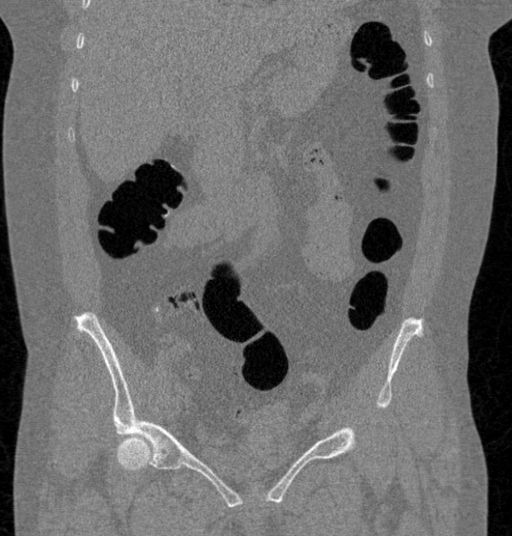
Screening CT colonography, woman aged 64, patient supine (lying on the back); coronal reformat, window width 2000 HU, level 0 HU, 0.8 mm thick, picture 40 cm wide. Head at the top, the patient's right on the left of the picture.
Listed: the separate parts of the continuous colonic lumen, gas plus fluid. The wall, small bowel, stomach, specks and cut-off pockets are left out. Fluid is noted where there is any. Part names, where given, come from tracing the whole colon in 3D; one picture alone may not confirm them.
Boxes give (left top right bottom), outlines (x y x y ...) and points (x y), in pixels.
10 separate pieces of colon lumen.
1. Loop of colon, on the patient's right: outline (159 160 181 176 175 187 181 199 174 207 165 201 161 203 166 210 160 214 163 226 148 225 156 234 152 242 145 243 137 238 132 246 136 251 114 257 100 242 100 230 115 233 113 227 100 223 101 209 114 200 113 193 125 181 137 180 135 173 140 166 153 166); 3.6 cm wide.
2. Loop of colon, near the midline: outline (222 265 228 269 223 275 236 280 239 285 235 300 241 302 261 326 256 333 243 341 230 339 220 333 203 306 207 283 216 278 213 275 216 272 214 271 217 270 217 266); 2.8 cm wide.
3. Loop of colon, near the midline: (243 333 287 389); 3.2 cm wide.
4. Loop of colon, on the patient's left: (349 272 386 329); 2.4 cm wide.
5. Loop of colon, on the patient's left: (351 22 405 78); 2.7 cm wide.
6. Loop of colon, on the patient's left: (362 219 401 261); 2.7 cm wide.
7. Loop of colon, on the patient's left: outline (407 87 409 87 413 92 412 96 410 96 408 99 410 101 416 102 418 105 417 112 410 112 407 114 408 116 415 117 413 119 397 117 396 113 391 113 392 110 390 109 391 108 388 106 388 103 386 101 386 97 388 100 389 97 395 91); 1.6 cm wide.
8. Loop of colon, on the patient's left: (388 122 416 143); 1.4 cm wide.
9. Loop of colon, on the patient's left: (392 75 408 86); 0.7 cm wide.
10. Loop of colon, on the patient's left: (394 146 413 159); 0.9 cm wide.